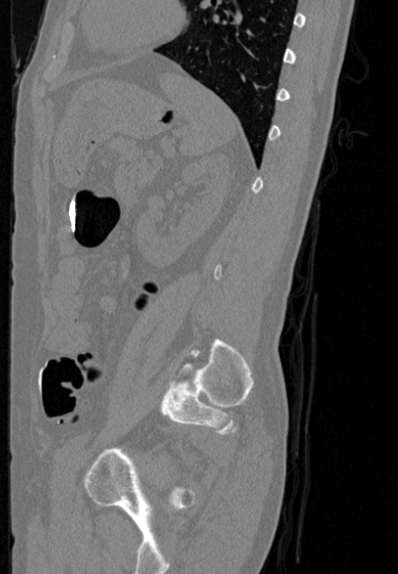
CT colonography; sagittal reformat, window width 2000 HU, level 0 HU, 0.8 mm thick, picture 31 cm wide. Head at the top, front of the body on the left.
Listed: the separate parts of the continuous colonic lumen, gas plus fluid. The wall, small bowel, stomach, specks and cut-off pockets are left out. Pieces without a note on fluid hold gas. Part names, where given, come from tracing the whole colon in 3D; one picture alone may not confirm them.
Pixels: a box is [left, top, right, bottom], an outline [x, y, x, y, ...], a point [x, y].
Patient prone (lying on the front): fluid settles along the front wall.
The plane lies 6 cm left of the midline. Colon lumen: 3 pieces.
Sigmoid colon near the descending colon at [38, 358, 82, 415]: 2.1 cm wide, under 5% fluid, contrast-tagged, about 830 HU, up to 4 mm deep, fluid at [38, 373, 42, 383]. Transverse colon at [69, 190, 119, 247]: 3.4 cm wide, fluid fills about 10%, contrast-tagged, about 1820 HU, up to 6 mm deep, fluid at [69, 198, 76, 231]. Descending colon at [145, 283, 156, 292]: 0.6 cm wide.